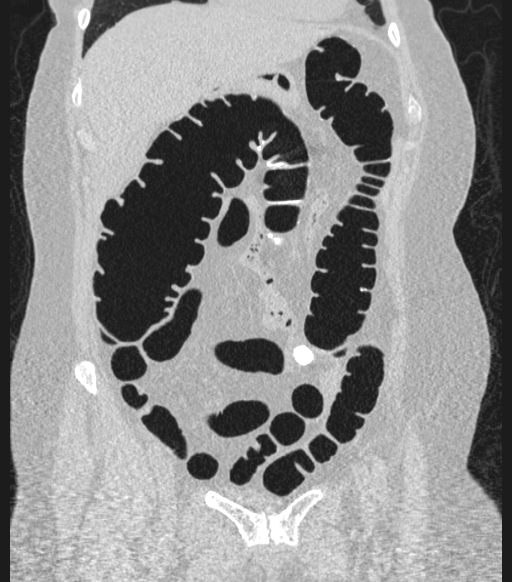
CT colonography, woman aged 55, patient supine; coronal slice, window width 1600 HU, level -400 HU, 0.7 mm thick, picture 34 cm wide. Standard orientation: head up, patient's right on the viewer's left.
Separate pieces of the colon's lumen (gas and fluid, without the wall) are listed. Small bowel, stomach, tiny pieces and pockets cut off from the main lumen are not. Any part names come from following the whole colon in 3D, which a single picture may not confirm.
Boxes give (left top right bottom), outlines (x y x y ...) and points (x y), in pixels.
12 separate pieces of colon lumen.
1. Stretch from the transverse colon to the cecum-ascending junction, across the midline: outline (230 95 266 99 296 127 307 155 300 200 265 197 266 173 291 169 269 165 280 153 263 158 278 132 264 140 259 130 258 144 253 138 247 143 257 156 252 168 234 159 243 172 237 185 227 187 209 172 222 189 210 195 221 203 214 217 200 217 209 226 205 238 193 239 203 247 202 257 186 264 186 284 170 285 177 295 163 298 172 302 163 308 167 314 135 340 120 340 100 322 102 299 94 289 95 273 105 273 98 243 107 239 102 233 115 234 101 218 107 201 122 207 121 195 131 182 146 186 139 176 144 165 164 163 147 157 156 139 168 131 182 140 170 128 173 122 187 118 201 127 192 107 207 108 205 102 216 99 231 107); 5.2 cm wide; under 5% fluid, contrast-tagged, about 310 HU, fluid at (267 198 300 203).
2. Sigmoid colon, near the midline: outline (298 450 303 451 312 463 313 468 311 471 308 471 295 460 293 465 303 478 301 482 287 494 283 495 276 494 268 489 264 484 263 477 265 470 279 458); 2.2 cm wide; gas only.
3. Transverse colon, on the patient's left: (265 206 298 231); 1.7 cm wide; gas-filled; some tagged residue lies along the wall.
4. Transverse colon, on the patient's left: (293 346 313 364); 1.1 cm wide; filled with fluid, contrast-tagged, about 3070 HU.
5. Transverse colon, on the patient's left: outline (347 206 376 216 375 229 360 228 376 238 374 245 360 245 374 252 373 263 360 264 362 268 374 269 374 282 371 288 358 287 370 295 368 307 356 310 364 316 359 328 338 345 323 348 310 342 305 334 306 318 314 315 310 307 312 298 320 295 311 283 316 272 328 272 327 268 317 266 316 258 320 250 327 249 323 241 326 236 333 237 332 227 344 225 338 216); 2.9 cm wide; gas-filled, no fluid.
6. Splenic flexure running into the transverse colon, on the patient's left: outline (331 38 345 41 357 51 360 61 354 77 335 72 334 80 350 81 343 89 345 92 362 84 366 87 365 97 373 92 383 101 380 112 388 113 392 127 387 158 359 160 355 150 362 145 345 143 333 128 334 115 322 117 326 105 314 108 309 101 307 57 312 51 324 52 319 44); 3.1 cm wide; filled with gas.
7. Sigmoid colon, on the patient's left: outline (320 435 323 435 324 437 332 441 336 446 334 454 330 455 327 460 321 462 316 460 316 458 309 448 312 441 319 437); 1.5 cm wide; no fluid.
8. Sigmoid colon near the descending colon, on the patient's left: outline (364 347 375 348 382 354 382 379 372 408 367 412 353 412 362 418 362 425 354 429 355 433 350 439 340 442 327 428 327 422 336 396 342 392 344 376 352 374 347 370 347 364 350 359 360 356 362 354 359 348); 2.3 cm wide; gas only.
9. Transverse colon, on the patient's left: (350 195 373 208); 0.6 cm wide; gas only.
10. Transverse colon, on the patient's left: (358 186 377 194); 0.4 cm wide; no fluid.
11. Transverse colon, on the patient's left: (362 177 382 186); 0.4 cm wide; gas-filled, no fluid.
12. Transverse colon, on the patient's left: (364 162 389 176); 0.8 cm wide; filled with gas.